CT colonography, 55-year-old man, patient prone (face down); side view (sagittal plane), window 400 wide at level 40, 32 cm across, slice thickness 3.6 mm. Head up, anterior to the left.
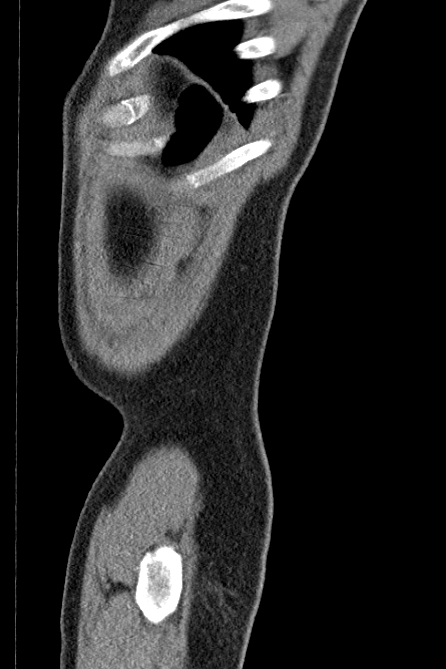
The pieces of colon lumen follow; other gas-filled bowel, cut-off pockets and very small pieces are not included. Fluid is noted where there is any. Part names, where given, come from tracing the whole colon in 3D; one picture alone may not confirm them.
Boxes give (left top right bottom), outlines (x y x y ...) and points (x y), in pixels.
The plane lies 16 cm left of the midline. The open lumen of the colon shows in one place.
| Part | Place | Width |
| --- | --- | --- |
| descending colon near the left colic (splenic) flexure | outline (191 90 199 90 203 93 206 104 215 114 215 119 211 131 196 149 175 155 170 150 177 135 187 130 187 125 183 124 179 117 186 102 184 97) | 2.1 cm |